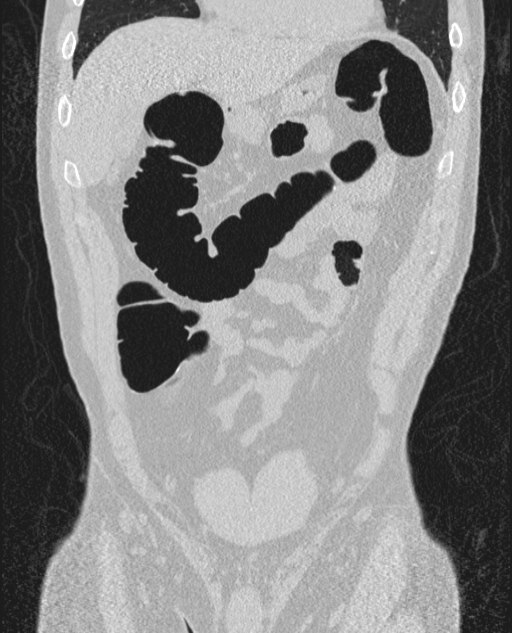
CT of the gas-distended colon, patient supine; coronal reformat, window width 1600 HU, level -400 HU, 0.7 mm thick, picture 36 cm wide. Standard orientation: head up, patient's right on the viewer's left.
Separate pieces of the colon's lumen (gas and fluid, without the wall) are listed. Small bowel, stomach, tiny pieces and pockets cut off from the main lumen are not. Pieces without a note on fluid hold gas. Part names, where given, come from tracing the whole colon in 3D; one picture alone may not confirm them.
Positions are pixels; a box gives two corners and an outline is an SVG path.
The open lumen of the colon shows in 5 places.
1. Upper cecum or lowest ascending colon, on the patient's right: outline M130 282L147 283L152 289L156 291V294L161 297L151 298L150 300L135 301L121 305L118 302V295L122 288Z; 1.4 cm wide.
2. Cecum, on the patient's right: x1=118 y1=303 x2=207 y2=392; 4.5 cm wide.
3. Transverse colon running into the hepatic flexure, across the midline: outline M188 92L215 101L223 118L222 144L212 161L199 165L179 154L168 156L195 168L181 175L195 179L196 201L175 213L196 217L200 232L192 238L206 240L211 258L219 254L214 231L230 216L241 219L250 200L264 194L275 199L280 184L291 186L292 176L300 173L323 172L332 181L268 247L248 284L219 300L199 301L169 287L155 275L156 267L140 259L138 242L128 237L123 222L126 183L144 170L140 162L147 148L176 145L148 132L147 110L171 94Z; 3.9 cm wide.
4. Transverse colon, on the patient's left: x1=331 y1=141 x2=375 y2=180; 2.1 cm wide.
5. Descending colon running into the left colic (splenic) flexure, on the patient's left: outline M371 40L390 43L419 69L431 125L428 148L421 154L399 153L385 136L379 112L382 98L388 92L386 66L377 75L380 88L370 94L373 103L363 111L349 106L354 98L336 92L341 60Z; 3.4 cm wide.